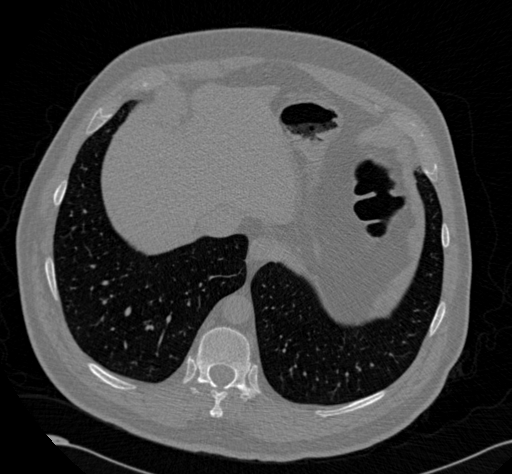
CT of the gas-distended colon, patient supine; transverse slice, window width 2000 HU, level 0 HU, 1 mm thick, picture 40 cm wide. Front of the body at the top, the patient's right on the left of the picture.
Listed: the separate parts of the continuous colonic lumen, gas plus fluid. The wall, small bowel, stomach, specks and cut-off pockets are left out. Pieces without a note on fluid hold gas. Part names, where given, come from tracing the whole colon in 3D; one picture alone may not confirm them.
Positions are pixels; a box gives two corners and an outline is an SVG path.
Height: about 18 cm above the top of the iliac crests. 2 separate pieces of colon lumen.
| Part | Side | Place | Width |
| --- | --- | --- | --- |
| splenic flexure | on the patient's left | outline M366 161H370L373 165L384 170L383 172L386 173L388 182L391 184L386 191L387 193L391 197H401L403 200L398 208L385 217L387 219H361L354 209L358 201L377 195L374 190L362 194L355 192L359 181L356 171Z | 2.0 cm |
| splenic flexure | on the patient's left | x1=368 y1=223 x2=385 y2=235 | 0.9 cm |